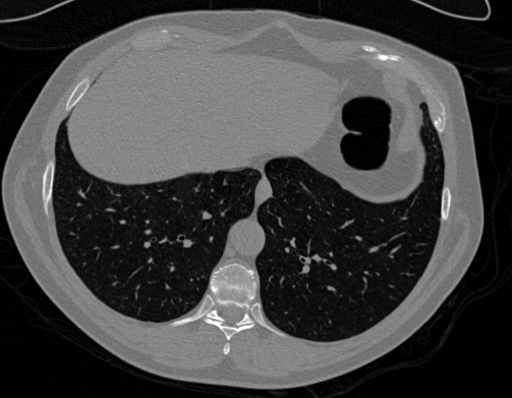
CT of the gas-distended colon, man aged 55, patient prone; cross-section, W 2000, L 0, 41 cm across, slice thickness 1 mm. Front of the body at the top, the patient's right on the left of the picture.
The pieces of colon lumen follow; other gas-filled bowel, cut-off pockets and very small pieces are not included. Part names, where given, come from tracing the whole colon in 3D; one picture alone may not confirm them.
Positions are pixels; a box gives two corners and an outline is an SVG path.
The slice lies about 23 cm above the iliac crests. One piece of colon lumen.
| Part | Side | Place | Width | Content |
| --- | --- | --- | --- | --- |
| left colic (splenic) flexure | on the patient's left | x1=341 y1=97 x2=389 y2=169 | 3.0 cm | gas-filled, no fluid |